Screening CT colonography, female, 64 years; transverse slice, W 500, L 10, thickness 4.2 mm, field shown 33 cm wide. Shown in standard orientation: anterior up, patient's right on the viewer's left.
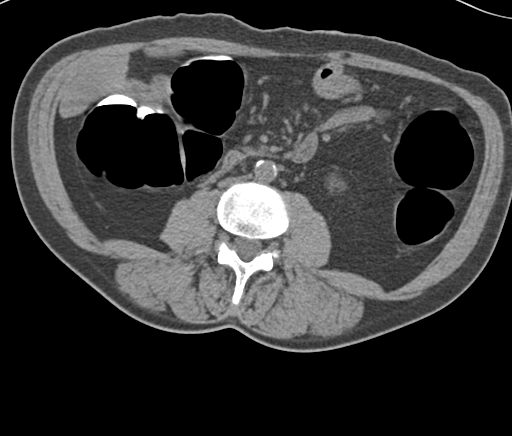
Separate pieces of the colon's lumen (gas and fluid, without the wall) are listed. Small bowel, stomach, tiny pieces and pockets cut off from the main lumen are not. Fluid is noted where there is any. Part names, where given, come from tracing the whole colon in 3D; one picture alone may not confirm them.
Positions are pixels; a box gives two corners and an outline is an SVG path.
The fluid lies against the front wall of the bowel, so the patient is prone (face down).
The slice lies about 4 cm above the top of the iliac crests. The open lumen of the colon shows in 5 places.
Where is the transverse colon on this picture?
Transverse colon running into the hepatic flexure, near the midline, x1=172 y1=56 x2=242 y2=133, 4.0 cm wide, under 5% fluid, tagged (450 HU), up to 4 mm deep, fluid at x1=206 y1=56 x2=231 y2=61; on the patient's left, x1=396 y1=112 x2=472 y2=187, 3.6 cm wide.
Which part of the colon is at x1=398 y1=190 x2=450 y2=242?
Descending colon, 2.9 cm wide.
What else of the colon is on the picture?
Stretch from the hepatic flexure to the cecum-ascending junction, on the patient's right, x1=78 y1=96 x2=182 y2=186, 4.8 cm wide, 10% of it is fluid, tagged bright, near 950 HU, fluid at x1=97 y1=96 x2=161 y2=120.
Hepatic flexure, on the patient's right, x1=184 y1=132 x2=221 y2=178, 2.0 cm wide.